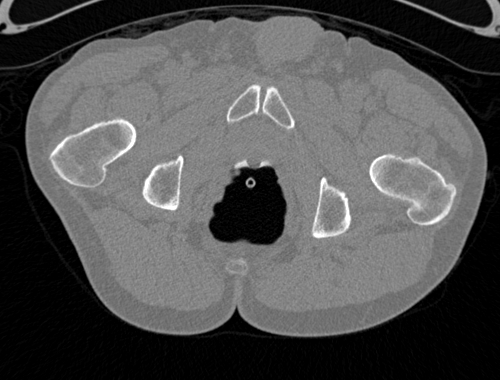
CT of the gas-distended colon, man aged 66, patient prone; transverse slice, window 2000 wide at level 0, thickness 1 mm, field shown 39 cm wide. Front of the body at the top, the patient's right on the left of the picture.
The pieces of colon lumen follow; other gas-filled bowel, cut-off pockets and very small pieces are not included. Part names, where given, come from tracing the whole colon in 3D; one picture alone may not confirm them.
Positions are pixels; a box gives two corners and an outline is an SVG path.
The slice lies about 18 cm below the iliac crests. One piece of colon lumen.
1. Rectum, near the midline: x1=209 y1=162 x2=285 y2=243; 4.9 cm wide; under 5% fluid, tagged (340 HU), up to 6 mm deep, fluid at x1=253 y1=162 x2=272 y2=169.